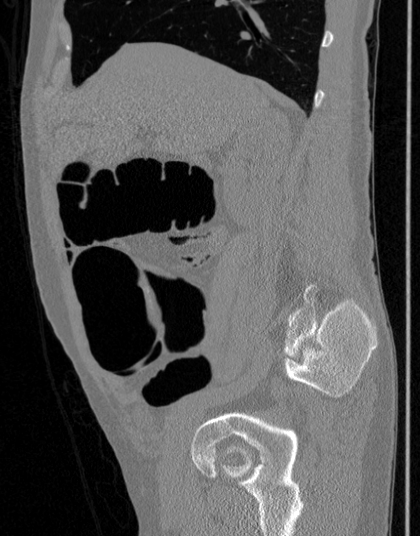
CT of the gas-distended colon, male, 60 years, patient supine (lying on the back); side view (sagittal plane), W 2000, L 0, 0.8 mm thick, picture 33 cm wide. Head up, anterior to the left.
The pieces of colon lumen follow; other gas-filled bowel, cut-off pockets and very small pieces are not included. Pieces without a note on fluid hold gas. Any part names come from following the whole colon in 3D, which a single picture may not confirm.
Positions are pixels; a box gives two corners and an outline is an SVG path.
The plane lies 6 cm right of the midline. Colon lumen: 6 pieces.
| Part | Place | Width |
| --- | --- | --- |
| transverse colon running into the hepatic flexure | x1=57 y1=158 x2=214 y2=245 | 4.4 cm |
| transverse colon | x1=62 y1=163 x2=88 y2=181 | 1.4 cm |
| cecum | x1=73 y1=246 x2=154 y2=375 | 4.9 cm |
| sigmoid colon | outline M201 356L207 361L210 372V377L203 386L164 405H152L145 399L142 392L144 386L160 371H164L169 363Z | 2.8 cm |
| cecum | x1=145 y1=342 x2=160 y2=363 | 0.5 cm |
| ascending colon near the cecum | outline M147 272L166 280H182L201 294L204 303L201 310L202 337L183 351H171L166 343L162 308Z | 3.2 cm |